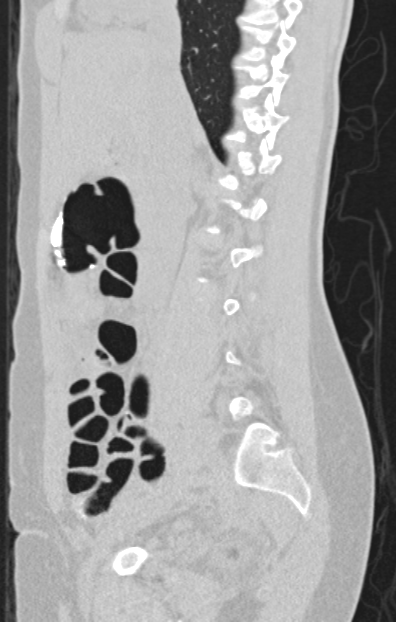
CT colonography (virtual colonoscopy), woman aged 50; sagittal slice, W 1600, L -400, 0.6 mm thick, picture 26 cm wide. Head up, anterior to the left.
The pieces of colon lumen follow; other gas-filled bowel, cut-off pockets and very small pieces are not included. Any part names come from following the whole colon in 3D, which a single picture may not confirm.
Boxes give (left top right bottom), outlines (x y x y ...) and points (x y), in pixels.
Position: prone (lying on the front), as the fluid layers on the anterior side.
The plane lies 2 cm right of the midline. Colon lumen: one piece.
Transverse colon at outline (104 178 114 178 126 189 137 241 132 246 117 247 116 236 112 235 107 242 109 249 104 253 88 243 85 250 94 263 83 269 68 270 66 261 58 263 51 241 53 226 69 195 80 186 92 185 95 195 103 195 98 181): 3.2 cm wide, 10% of it is fluid, tagged (1170 HU), up to 10 mm deep, fluid at (51 211 66 264).